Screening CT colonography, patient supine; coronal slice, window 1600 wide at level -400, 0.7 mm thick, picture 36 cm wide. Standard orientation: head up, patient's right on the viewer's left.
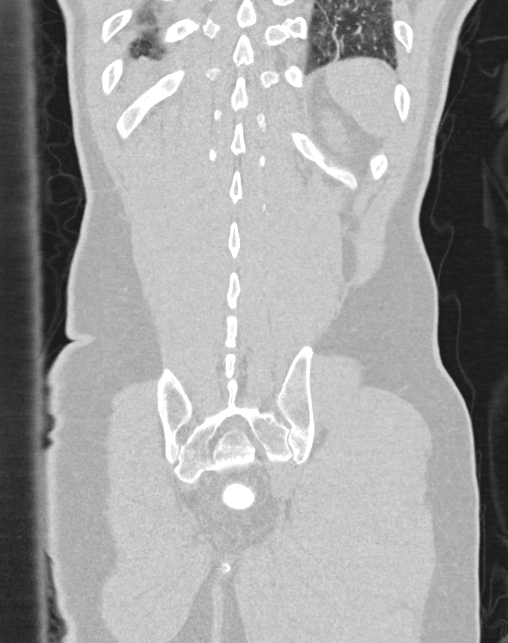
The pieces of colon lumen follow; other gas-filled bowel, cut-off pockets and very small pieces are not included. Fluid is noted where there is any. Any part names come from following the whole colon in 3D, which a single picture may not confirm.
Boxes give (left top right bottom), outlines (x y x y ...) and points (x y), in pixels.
One piece of colon lumen.
1. Upper rectum or lowest sigmoid colon, near the midline: (224 484 253 504); 1.4 cm wide; filled with fluid, tagged (810 HU).